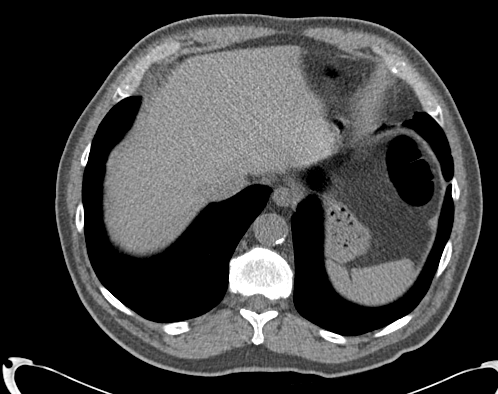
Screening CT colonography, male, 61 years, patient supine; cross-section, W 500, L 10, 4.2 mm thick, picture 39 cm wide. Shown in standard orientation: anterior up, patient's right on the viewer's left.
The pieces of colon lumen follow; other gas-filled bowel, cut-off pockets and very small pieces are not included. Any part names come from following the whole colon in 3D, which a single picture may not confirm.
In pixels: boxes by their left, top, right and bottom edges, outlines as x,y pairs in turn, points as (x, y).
Height: about 16 cm above the iliac crests. 2 separate pieces of colon lumen.
1. Left colic (splenic) flexure, on the patient's left: outline (401,139,410,141,413,144,412,147,416,150,418,156,390,168,388,161,388,153,392,146); 1.6 cm wide; gas only.
2. Left colic (splenic) flexure, on the patient's left: (l=390, t=161, r=431, b=203); 2.2 cm wide; gas only.